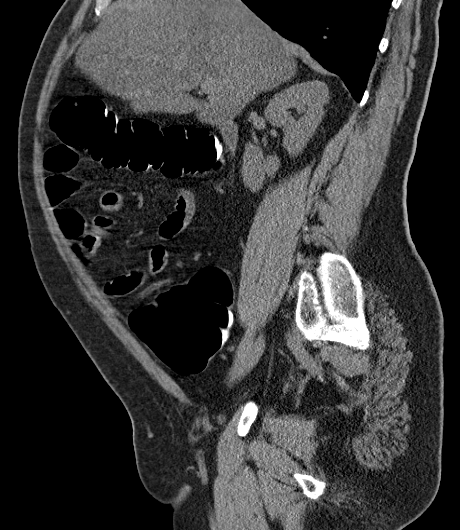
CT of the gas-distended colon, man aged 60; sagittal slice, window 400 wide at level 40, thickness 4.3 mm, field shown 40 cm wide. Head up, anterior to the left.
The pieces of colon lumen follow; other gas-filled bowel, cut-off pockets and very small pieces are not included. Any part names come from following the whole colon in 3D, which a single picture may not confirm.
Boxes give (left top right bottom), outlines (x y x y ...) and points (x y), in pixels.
Patient supine (face up): fluid settles along the back wall.
The plane lies 5 cm right of the midline. Colon lumen: 2 pieces.
1. Transverse colon near the hepatic flexure: outline (83 97 101 102 106 119 112 114 114 135 122 120 132 134 135 121 152 123 161 138 164 129 178 127 185 142 189 130 203 130 213 138 215 158 206 168 186 171 182 165 178 175 161 169 164 159 157 168 148 160 145 169 132 169 130 156 124 165 106 165 105 156 95 158 89 144 65 142 59 126 52 126 62 102 72 99 78 108); 3.1 cm wide; gas-filled; some tagged residue lies along the wall.
2. Cecum near the ascending colon: outline (209 269 224 275 231 299 227 304 206 299 230 312 232 321 226 341 207 357 202 369 193 372 184 367 180 372 132 328 130 316 150 308 157 319 164 311 161 299 165 293 187 286); 5.5 cm wide; under 5% fluid, contrast-tagged, about 330 HU, fluid at (217 313 232 343).